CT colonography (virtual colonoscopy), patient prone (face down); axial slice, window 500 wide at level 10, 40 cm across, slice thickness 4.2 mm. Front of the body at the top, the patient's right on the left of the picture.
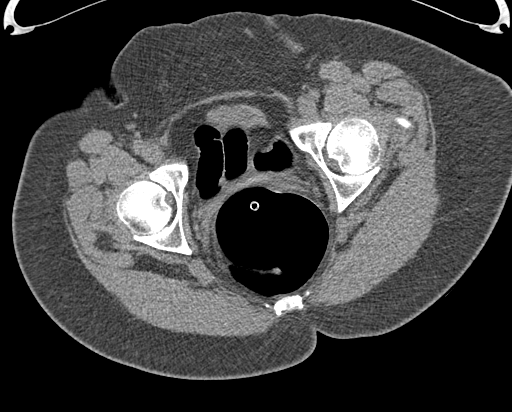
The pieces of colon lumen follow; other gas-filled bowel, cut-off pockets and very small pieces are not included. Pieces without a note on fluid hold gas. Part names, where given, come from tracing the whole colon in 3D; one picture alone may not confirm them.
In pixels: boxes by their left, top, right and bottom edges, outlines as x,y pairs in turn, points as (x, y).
Height: about 12 cm below the iliac crests. 2 separate pieces of colon lumen.
1. Rectum near the sigmoid colon, across the midline: (l=217, t=189, r=327, b=293); 5.8 cm wide.
2. Sigmoid colon, near the midline: (l=254, t=144, r=289, b=181); 1.7 cm wide; 40% of it is fluid, untagged (50 HU), up to 12 mm deep, fluid at (l=259, t=167, r=285, b=181).